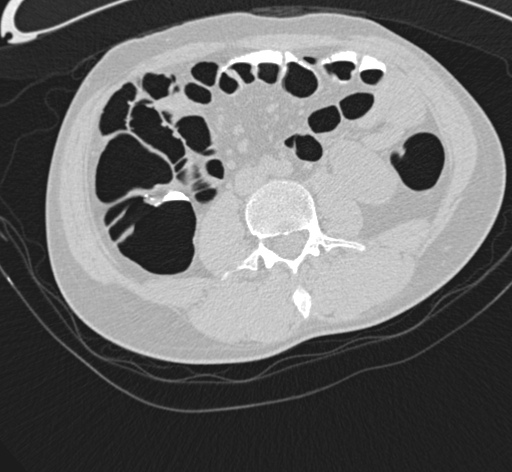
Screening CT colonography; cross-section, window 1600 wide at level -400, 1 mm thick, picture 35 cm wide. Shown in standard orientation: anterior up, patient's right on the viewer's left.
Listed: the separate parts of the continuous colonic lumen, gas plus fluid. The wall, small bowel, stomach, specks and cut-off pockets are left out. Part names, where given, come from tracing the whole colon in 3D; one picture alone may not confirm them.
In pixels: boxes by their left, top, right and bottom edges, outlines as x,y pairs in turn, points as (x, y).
The fluid lies against the anterior wall of the bowel, so the patient is prone (lying on the front).
The slice lies about 1 cm above the iliac crests. Colon lumen: 3 pieces.
Transverse colon, on the patient's right, at outline (122,134,131,136,149,153,161,158,168,165,171,178,147,188,133,186,121,196,103,201,96,190,97,167,109,142): 3.3 cm wide, filled with gas. Ascending colon, on the patient's right, at (l=105, t=191, r=195, b=273): 4.1 cm wide, fluid fills about 5%, contrast-tagged, about 1170 HU, fluid at (l=154, t=191, r=187, b=206). Descending colon, on the patient's left, at (l=391, t=133, r=443, b=189): 2.8 cm wide, gas-filled, no fluid.